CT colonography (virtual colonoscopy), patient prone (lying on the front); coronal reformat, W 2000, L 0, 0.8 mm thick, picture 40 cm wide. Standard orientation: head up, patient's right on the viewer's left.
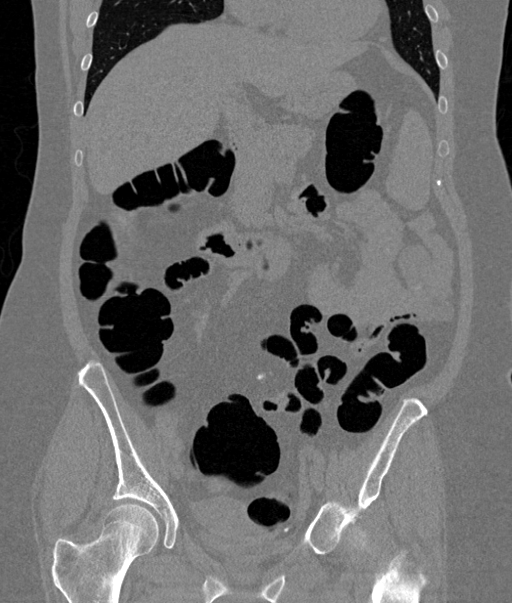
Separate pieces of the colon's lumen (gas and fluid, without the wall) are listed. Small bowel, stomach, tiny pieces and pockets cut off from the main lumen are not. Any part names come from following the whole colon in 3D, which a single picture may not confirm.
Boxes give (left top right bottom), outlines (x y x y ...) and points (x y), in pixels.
Colon lumen: 11 pieces.
| Part | Side | Place | Width | Content |
| --- | --- | --- | --- | --- |
| transverse colon | on the patient's right | (79 223 115 298) | 2.3 cm | filled with gas |
| ascending colon | on the patient's right | (99 284 172 372) | 3.8 cm | filled with gas |
| transverse colon running into the right colic (hepatic) flexure | on the patient's right | outline (209 140 218 142 220 147 217 151 221 156 225 157 229 150 234 158 227 187 222 194 211 194 209 189 216 179 210 176 202 189 179 189 174 196 157 204 126 209 114 202 113 193 125 183 129 183 136 195 138 192 132 181 145 172 153 171 160 184 157 170 169 164 174 180 179 182 176 166 187 185 187 175 179 159) | 2.5 cm | gas-filled, no fluid |
| ascending colon | on the patient's right | (136 370 157 384) | 0.8 cm | gas only |
| ascending colon | on the patient's right | (145 382 173 404) | 1.4 cm | gas-filled, no fluid |
| cecum | near the midline | (193 394 279 483) | 5.2 cm | no fluid |
| sigmoid colon | on the patient's right | (204 477 230 491) | 1.1 cm | filled with fluid, untagged (50 HU) |
| sigmoid colon | near the midline | (248 498 289 525) | 1.9 cm | no fluid |
| descending colon near the splenic flexure | on the patient's left | (326 91 381 191) | 3.7 cm | no fluid |
| sigmoid-descending junction | on the patient's left | outline (404 324 416 327 417 333 428 343 430 356 425 368 392 387 371 375 379 388 366 389 367 395 357 394 356 398 366 404 378 402 380 413 377 420 363 431 344 429 337 415 343 395 377 354 387 353 397 362 402 361 401 353 389 348 389 335 394 328) | 2.4 cm | almost all gas |
| descending colon | on the patient's left | (397 246 433 285) | 2.5 cm | fluid-filled, almost no gas, not tagged, about 40 HU |